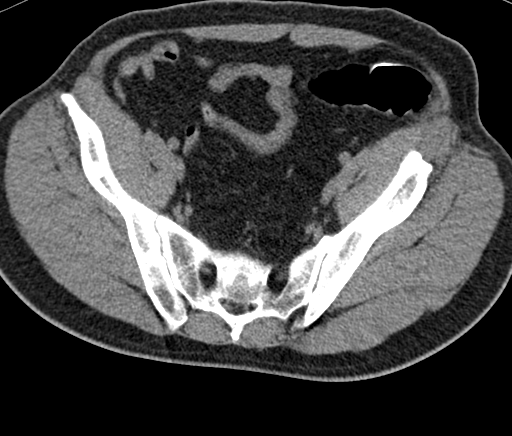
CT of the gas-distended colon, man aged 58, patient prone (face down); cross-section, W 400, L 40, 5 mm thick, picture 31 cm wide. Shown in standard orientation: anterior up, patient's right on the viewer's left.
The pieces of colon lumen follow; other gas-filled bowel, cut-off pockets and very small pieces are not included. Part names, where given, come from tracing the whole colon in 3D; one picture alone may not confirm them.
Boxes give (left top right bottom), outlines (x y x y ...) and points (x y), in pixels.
Height: about 7 cm below the iliac crests. The open lumen of the colon shows in one place.
Colonic loop, on the patient's left, at (316 67 427 112): 2.4 cm wide, gas-filled; some tagged residue lies along the wall.